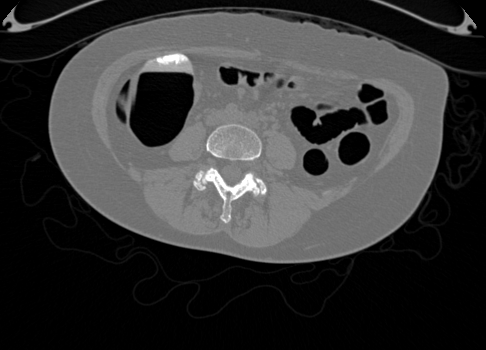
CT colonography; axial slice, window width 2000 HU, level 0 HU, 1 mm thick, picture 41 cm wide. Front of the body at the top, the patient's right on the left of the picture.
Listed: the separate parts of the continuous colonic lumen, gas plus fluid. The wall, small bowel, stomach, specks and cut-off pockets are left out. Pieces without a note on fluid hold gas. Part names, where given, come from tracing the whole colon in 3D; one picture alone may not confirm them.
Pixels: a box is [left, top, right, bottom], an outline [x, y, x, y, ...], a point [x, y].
The fluid lies against the anterior wall of the bowel, so the patient is prone.
Height: at the top of the iliac crests. 2 separate pieces of colon lumen.
Colonic loop, on the patient's right, at [130, 53, 193, 146]: 4.7 cm wide, about 20% fluid, tagged (420 HU), up to 19 mm deep, fluid at [141, 53, 192, 75]. Colonic loop, on the patient's left, at [339, 132, 369, 164]: 2.3 cm wide.